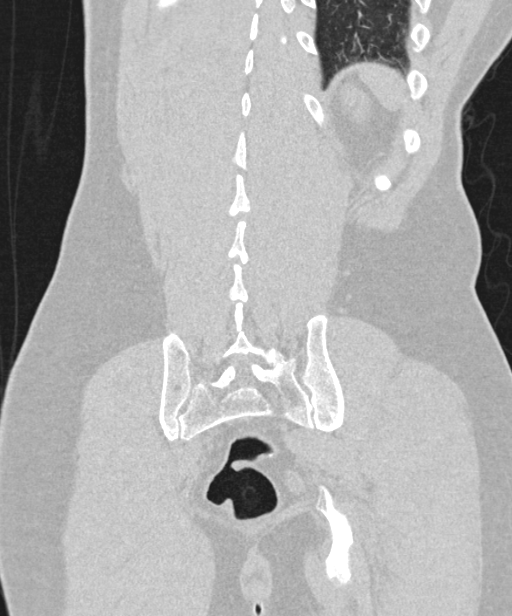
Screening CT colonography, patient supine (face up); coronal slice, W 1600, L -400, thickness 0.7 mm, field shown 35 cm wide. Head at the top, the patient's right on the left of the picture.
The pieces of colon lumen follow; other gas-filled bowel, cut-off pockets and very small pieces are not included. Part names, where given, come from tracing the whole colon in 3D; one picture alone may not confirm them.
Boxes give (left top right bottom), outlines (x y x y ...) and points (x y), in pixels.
The open lumen of the colon shows in one place.
Rectum, near the midline, at outline (247 438 259 440 268 450 250 458 234 459 229 466 236 472 251 468 263 475 271 485 276 500 270 511 254 517 240 518 236 515 234 502 230 497 218 504 207 495 211 482 228 462 232 445 237 440): 2.8 cm wide, gas only.